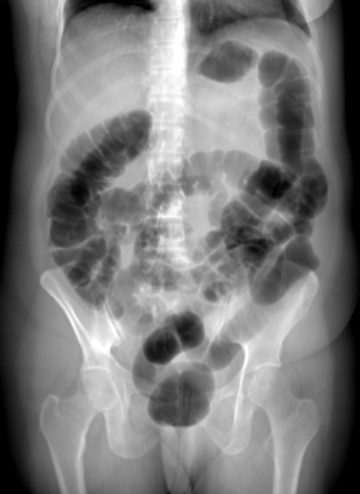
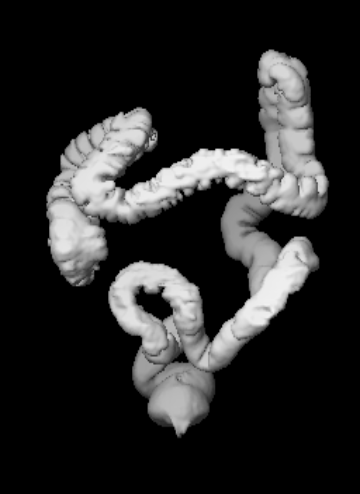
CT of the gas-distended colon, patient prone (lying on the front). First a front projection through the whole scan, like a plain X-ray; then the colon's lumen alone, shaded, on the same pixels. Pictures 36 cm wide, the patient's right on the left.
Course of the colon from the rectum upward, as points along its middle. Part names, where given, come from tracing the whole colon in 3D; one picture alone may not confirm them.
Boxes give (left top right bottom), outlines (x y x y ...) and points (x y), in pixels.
Rectum: (181 428) to (192 407) to (186 381) to (168 384).
Upper rectum or lowest sigmoid colon: (168 384) to (149 369) to (175 341).
Sigmoid colon: (175 341) to (185 328) to (159 352) to (161 347) to (140 317) to (128 284) to (165 278) to (187 306) to (194 337) to (219 358) to (234 334) to (262 306) to (287 278) to (300 252) to (294 262).
Junction of the sigmoid and descending colon: (294 262) to (269 292) to (265 270) to (265 255).
Descending colon: (265 255) to (238 241) to (248 207) to (271 182) to (289 161) to (282 124) to (282 90) to (281 81).
Left colic (splenic) flexure: (281 81) to (273 64) to (293 89).
Transverse colon: (293 89) to (296 126) to (301 164) to (316 195) to (289 197) to (258 175) to (221 163) to (186 175) to (153 197) to (119 207) to (92 188) to (115 158) to (140 132).
Hepatic flexure: (140 132) to (124 135) to (101 151).
Ascending colon: (101 151) to (88 174).
Upper cecum or lowest ascending colon: (88 174) to (72 202).
Cecum: (72 202) to (70 229).
The colon measures 182 cm along its middle. Lumen volume: 1,510 mL gas, 170 mL fluid. Most fluid lies in the sigmoid colon (80 mL). Widest in the cecum, 3.6 cm. Above the iliac crests, the splenic flexure rises 20 cm and the hepatic flexure 12 cm.